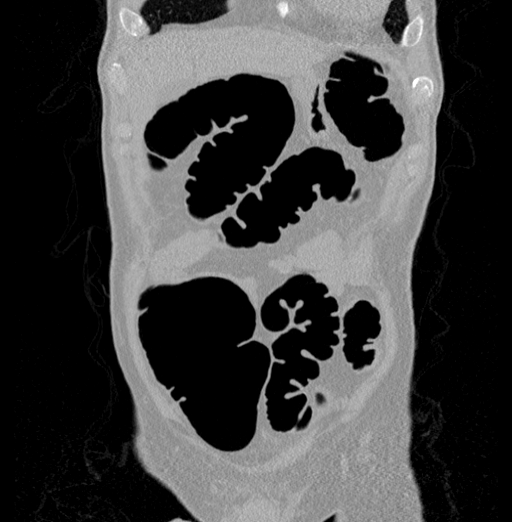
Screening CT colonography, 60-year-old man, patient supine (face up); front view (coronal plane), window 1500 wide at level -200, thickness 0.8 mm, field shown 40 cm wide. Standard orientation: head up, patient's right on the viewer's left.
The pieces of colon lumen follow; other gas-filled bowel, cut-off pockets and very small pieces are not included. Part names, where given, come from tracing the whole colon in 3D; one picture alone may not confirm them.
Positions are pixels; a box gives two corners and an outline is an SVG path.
Colon lumen: 7 pieces.
1. Cecum near the ascending colon, on the patient's right: x1=139 y1=277 x2=269 y2=450; 7.5 cm wide; gas-filled, no fluid.
2. Transverse colon running into the right colic (hepatic) flexure, on the patient's right: outline M242 74L283 85L292 103V129L274 162L261 167L264 173L255 184L246 182L245 190H234L235 201L224 209L206 217L197 216L190 212L187 203L191 193L186 183L197 180L189 173L190 167L200 161L198 155L206 142L215 147L214 136L233 133L231 127L246 121L248 115L230 116L223 126L211 118L209 131L196 132L172 158L149 148L146 127L162 107L178 101L190 90Z; 4.0 cm wide; filled with gas.
3. Ascending colon near the right colic (hepatic) flexure, on the patient's right: x1=149 y1=155 x2=165 y2=168; 0.8 cm wide; no fluid.
4. Transverse colon, near the midline: outline M312 147L334 151L344 169L353 173L347 196L339 200L333 194L326 199L321 184L315 182L311 190L316 199L306 210L296 207L297 221L277 226L279 235L275 241H258L246 247L228 243L222 224L232 218L242 229L246 228L247 224L237 215L246 195L251 192L262 201L260 188L272 181V172Z; 3.2 cm wide; gas only.
5. Sigmoid colon, near the midline: outline M297 275L312 277L325 286L322 296L335 300L337 308L329 315L338 318L332 331L338 341L324 359L299 351L316 362L318 374L307 377L305 385L290 378L297 389L283 397L303 394L296 422L308 407L310 417L303 427L277 430L265 394L273 363L286 361L275 356L272 345L292 329L305 333L312 321L295 322L304 304L300 298L292 307L278 300L288 318L280 330L265 326L261 310Z; 2.2 cm wide; gas only.
6. Transverse colon near the splenic flexure, on the patient's left: outline M346 53L378 64L381 71L374 66L373 74L384 78L387 85L383 93L370 94L366 101L388 99L401 117L400 145L392 154L376 160L366 159L367 147L349 141L327 111L326 83L341 80L330 76L332 64L340 59L356 60Z; 3.7 cm wide; filled with gas.
7. Sigmoid colon, on the patient's left: x1=343 y1=301 x2=380 y2=367; 2.6 cm wide; gas only.